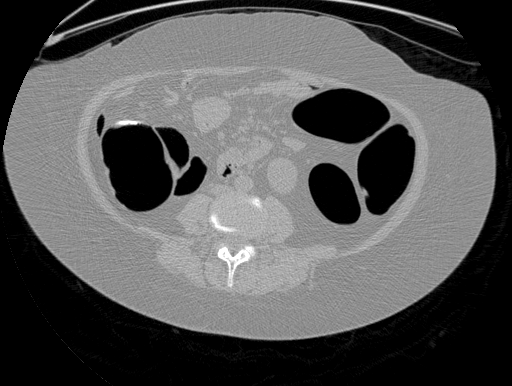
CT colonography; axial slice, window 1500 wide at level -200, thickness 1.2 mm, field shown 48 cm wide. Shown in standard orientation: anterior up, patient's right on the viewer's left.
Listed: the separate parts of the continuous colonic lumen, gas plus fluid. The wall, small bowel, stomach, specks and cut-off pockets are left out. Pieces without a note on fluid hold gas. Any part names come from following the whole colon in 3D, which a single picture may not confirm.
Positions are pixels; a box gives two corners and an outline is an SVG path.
Patient prone (face down): fluid settles along the anterior wall.
Level: about 3 cm above the iliac crests. The open lumen of the colon shows in 5 places.
Colonic loop, on the patient's right, at x1=102 y1=120 x2=171 y2=210: 5.3 cm wide, under 5% fluid, tagged (500 HU), up to 8 mm deep, fluid at x1=114 y1=120 x2=143 y2=128. Colonic loop, on the patient's right, at outline M157 128H169L171 130L173 129L183 137L188 149L187 160L184 164L179 166L170 155L169 150Z: 1.8 cm wide. Colonic loop, on the patient's left, at x1=293 y1=89 x2=389 y2=142: 4.8 cm wide. Colonic loop, on the patient's left, at x1=309 y1=164 x2=359 y2=223: 3.8 cm wide. Colonic loop, on the patient's left, at x1=358 y1=125 x2=414 y2=213: 5.0 cm wide.
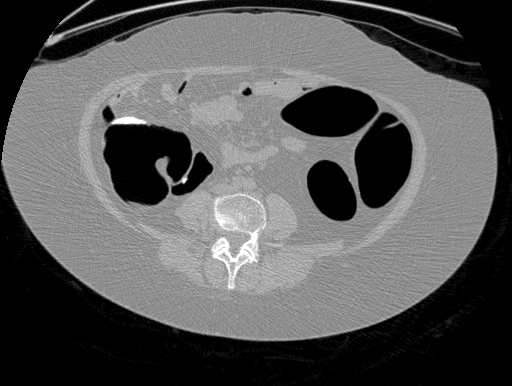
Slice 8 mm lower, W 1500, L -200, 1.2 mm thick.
4 separate pieces of colon lumen.
Colonic loop, on the patient's right, at x1=104 y1=118 x2=191 y2=204: 5.0 cm wide, about 5% fluid, tagged (940 HU), up to 9 mm deep, fluid at x1=114 y1=118 x2=157 y2=127. Colonic loop, on the patient's left, at x1=281 y1=86 x2=377 y2=136: 4.6 cm wide. Colonic loop, on the patient's left, at x1=307 y1=160 x2=355 y2=219: 3.7 cm wide. Colonic loop, on the patient's left, at x1=355 y1=113 x2=411 y2=207: 5.2 cm wide.
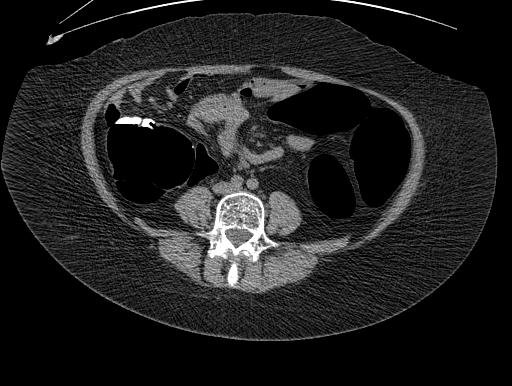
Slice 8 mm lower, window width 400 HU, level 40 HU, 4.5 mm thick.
Colon lumen: 5 pieces.
Colonic loop, on the patient's right, at x1=108 y1=118 x2=193 y2=186: 4.7 cm wide, about 10% fluid, contrast-tagged, about 790 HU, up to 12 mm deep, fluid at x1=117 y1=118 x2=164 y2=130. Colonic loop, on the patient's right, at outline M118 182L124 184L126 183L146 187L147 186L152 190L158 191V193L154 198L150 200H135L127 197L121 191L117 183Z: 1.4 cm wide. Colonic loop, on the patient's left, at x1=271 y1=84 x2=367 y2=133: 4.3 cm wide. Colonic loop, on the patient's left, at x1=309 y1=156 x2=354 y2=216: 3.6 cm wide. Colonic loop, on the patient's left, at x1=351 y1=109 x2=409 y2=205: 5.2 cm wide.